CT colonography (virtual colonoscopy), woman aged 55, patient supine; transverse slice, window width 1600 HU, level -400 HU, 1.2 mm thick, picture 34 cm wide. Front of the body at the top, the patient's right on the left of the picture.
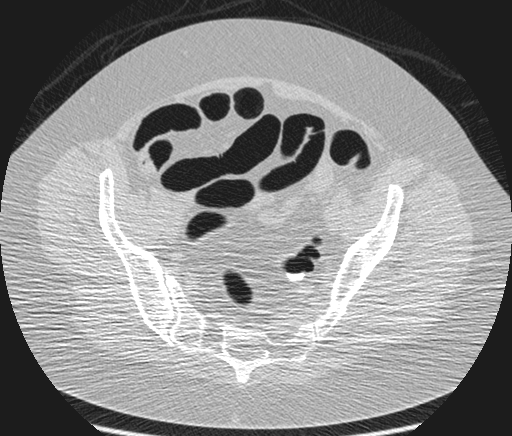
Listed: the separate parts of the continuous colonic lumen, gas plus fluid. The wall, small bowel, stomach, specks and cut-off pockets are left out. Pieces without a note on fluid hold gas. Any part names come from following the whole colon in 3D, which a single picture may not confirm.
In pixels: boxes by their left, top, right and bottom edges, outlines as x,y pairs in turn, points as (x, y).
Level: about 9 cm below the top of the iliac crests. The open lumen of the colon shows in 4 places.
Sigmoid colon, on the patient's right, at outline (201,213,218,214,222,217,219,219,223,222,220,223,218,226,210,228,207,231,204,231,204,233,200,234,199,236,194,237,193,235,191,235,191,237,191,235,187,233,190,231,188,225,191,223,190,222,192,219): 1.2 cm wide. Sigmoid colon near the rectum, near the midline, at outline (227,274,236,274,234,275,240,277,237,279,243,281,242,282,246,284,243,286,248,287,250,293,240,295,244,298,249,297,250,298,245,300,249,302,238,302,238,300,234,298,235,297,230,293,228,290,229,285,225,284,228,281,224,279,227,278,225,276): 1.0 cm wide. Sigmoid colon, on the patient's left, at outline (308,246,312,246,307,248,316,250,315,252,319,255,316,257,308,255,307,256,307,259,313,265,312,270,307,271,306,274,299,279,291,279,287,275,287,269,285,267,287,266,287,262,296,257,304,259,306,256,305,255,299,256,298,254,304,254,305,252,303,251,303,249,305,249): 1.3 cm wide, about 20% fluid, tagged (1030 HU), up to 6 mm deep, fluid at (l=287, t=271, r=306, b=279). Sigmoid colon near the descending colon, on the patient's left, at (l=330, t=130, r=369, b=167): 1.8 cm wide.